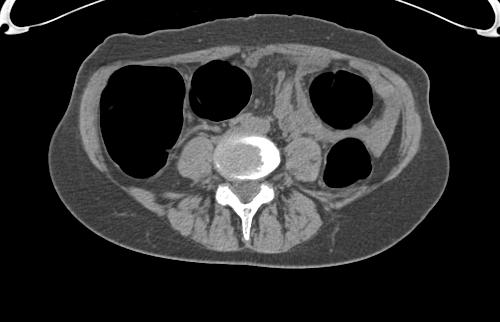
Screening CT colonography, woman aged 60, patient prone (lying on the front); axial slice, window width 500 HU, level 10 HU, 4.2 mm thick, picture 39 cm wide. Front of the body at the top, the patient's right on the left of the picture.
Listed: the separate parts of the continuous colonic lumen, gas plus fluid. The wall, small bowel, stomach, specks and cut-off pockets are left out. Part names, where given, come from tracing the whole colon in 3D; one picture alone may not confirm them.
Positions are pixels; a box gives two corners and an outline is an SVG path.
Height: at the iliac crests. Colon lumen: 4 pieces.
1. Cecum near the ascending colon, on the patient's right: x1=101 y1=66 x2=183 y2=176; 5.2 cm wide; no fluid.
2. Transverse colon, near the midline: x1=193 y1=61 x2=250 y2=119; 3.7 cm wide; no fluid.
3. Transverse colon, on the patient's left: x1=312 y1=72 x2=370 y2=126; 2.7 cm wide; filled with gas.
4. Descending colon near the sigmoid colon, on the patient's left: x1=325 y1=139 x2=370 y2=186; 2.4 cm wide; gas-filled, no fluid.
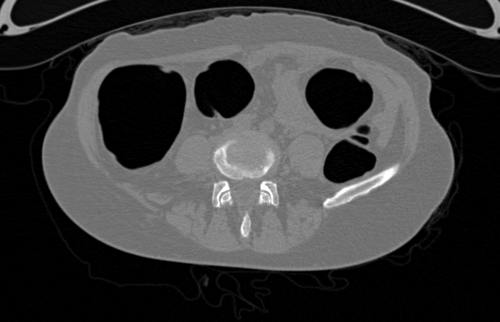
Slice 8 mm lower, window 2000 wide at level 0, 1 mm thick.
Colon lumen: 4 pieces.
1. Cecum near the ascending colon, on the patient's right: x1=98 y1=65 x2=185 y2=168; 6.5 cm wide; filled with gas.
2. Transverse colon, near the midline: x1=195 y1=60 x2=253 y2=117; 3.9 cm wide; gas only.
3. Transverse colon, on the patient's left: x1=306 y1=69 x2=372 y2=128; 4.2 cm wide; gas-filled, no fluid.
4. Junction of the sigmoid and descending colon, on the patient's left: x1=324 y1=141 x2=375 y2=182; 2.8 cm wide; gas only.
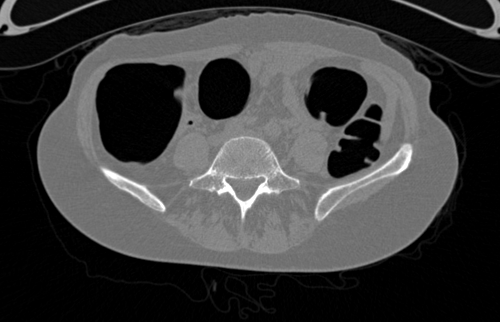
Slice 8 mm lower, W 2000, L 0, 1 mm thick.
The open lumen of the colon shows in 5 places.
1. Cecum near the ascending colon, on the patient's right: x1=96 y1=64 x2=184 y2=162; 6.1 cm wide; gas-filled, no fluid.
2. Transverse colon, near the midline: x1=199 y1=59 x2=249 y2=118; 4.0 cm wide; gas-filled, no fluid.
3. Transverse colon, on the patient's left: x1=306 y1=67 x2=366 y2=125; 3.6 cm wide; gas-filled, no fluid.
4. Junction of the sigmoid and descending colon, on the patient's left: outline M357 120L368 121L379 126L377 139L372 142V146L378 151V156L374 160L365 156L363 162L367 166L336 177L329 172V156L333 151H342L339 144L341 139H361L356 135L345 133L346 128Z; 2.0 cm wide; filled with gas.
5. Junction of the sigmoid and descending colon, on the patient's left: x1=365 y1=105 x2=381 y2=120; 0.9 cm wide; gas only.